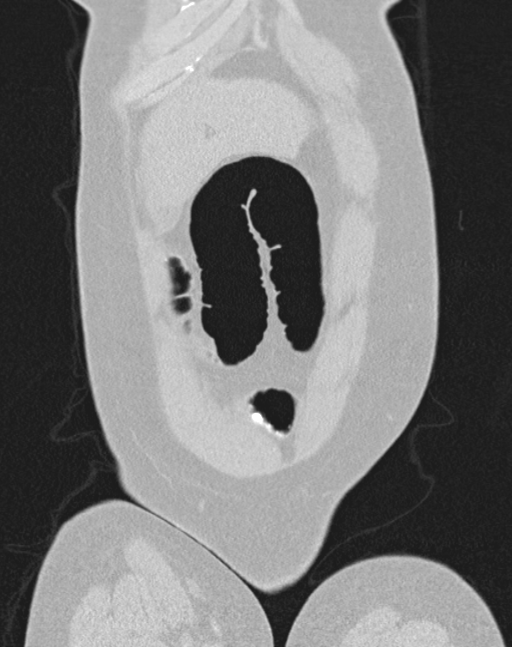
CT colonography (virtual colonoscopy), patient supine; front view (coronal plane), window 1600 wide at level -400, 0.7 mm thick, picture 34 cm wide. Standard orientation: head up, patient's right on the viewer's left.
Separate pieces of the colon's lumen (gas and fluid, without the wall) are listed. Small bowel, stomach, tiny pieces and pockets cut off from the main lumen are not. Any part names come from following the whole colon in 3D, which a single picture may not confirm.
Positions are pixels; a box gives two corners and an outline is an SVG path.
Colon lumen: 4 pieces.
Colon, on the patient's right, at x1=172 y1=260 x2=189 y2=294: 0.9 cm wide, filled with gas. Colon, on the patient's right, at x1=176 y1=298 x2=188 y2=311: 0.8 cm wide, filled with gas. Colon, near the midline, at x1=190 y1=157 x2=323 y2=363: 4.2 cm wide, filled with gas. Colon, near the midline, at x1=253 y1=389 x2=293 y2=429: 2.1 cm wide, gas-filled; some tagged residue lies along the wall.